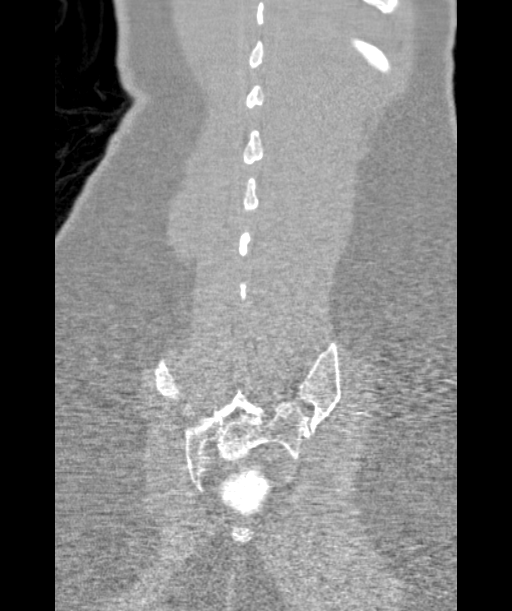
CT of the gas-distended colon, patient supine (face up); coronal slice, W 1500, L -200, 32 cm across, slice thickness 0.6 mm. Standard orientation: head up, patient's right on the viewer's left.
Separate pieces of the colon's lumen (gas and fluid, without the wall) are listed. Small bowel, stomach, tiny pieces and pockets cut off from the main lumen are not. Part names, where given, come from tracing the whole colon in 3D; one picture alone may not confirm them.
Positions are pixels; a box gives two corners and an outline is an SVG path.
One piece of colon lumen.
1. Rectum, near the midline: x1=220 y1=471 x2=269 y2=513; 2.4 cm wide; filled with fluid, tagged (730 HU).